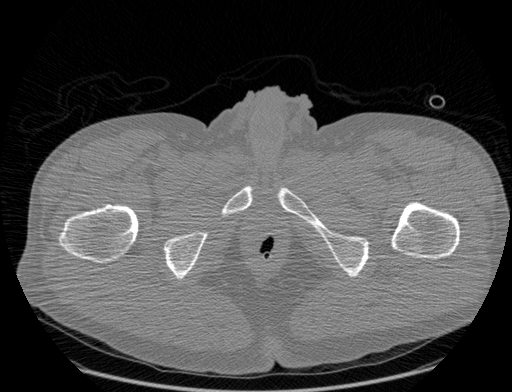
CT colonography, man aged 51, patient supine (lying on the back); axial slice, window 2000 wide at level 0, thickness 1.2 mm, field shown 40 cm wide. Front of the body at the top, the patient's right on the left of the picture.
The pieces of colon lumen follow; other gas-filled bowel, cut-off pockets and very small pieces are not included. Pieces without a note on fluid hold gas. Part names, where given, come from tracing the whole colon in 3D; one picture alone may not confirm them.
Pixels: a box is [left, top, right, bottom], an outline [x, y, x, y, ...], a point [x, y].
Level: about 20 cm below the top of the iliac crests. Colon lumen: one piece.
1. Rectum, near the midline: [261, 237, 273, 252]; 0.7 cm wide.